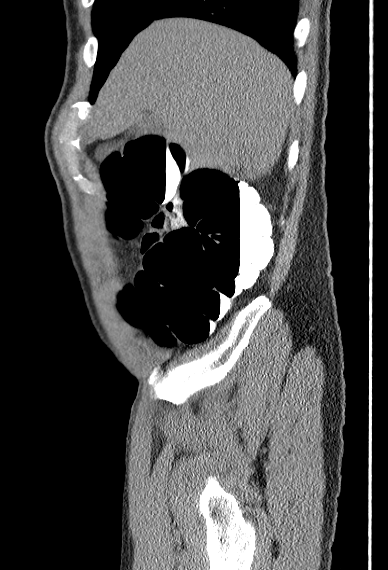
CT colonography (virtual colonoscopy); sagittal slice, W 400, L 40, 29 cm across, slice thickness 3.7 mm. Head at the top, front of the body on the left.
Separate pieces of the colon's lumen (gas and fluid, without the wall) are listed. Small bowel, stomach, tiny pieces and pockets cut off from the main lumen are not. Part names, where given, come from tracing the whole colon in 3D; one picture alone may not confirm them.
Pixels: a box is [left, top, right, bottom], an outline [x, y, x, y, ...], a point [x, y].
The fluid lies against the posterior wall of the bowel, so the patient is supine (face up).
The plane lies 10 cm right of the midline. Colon lumen: 2 pieces.
1. Transverse colon running into the right colic (hepatic) flexure: outline [146, 138, 162, 141, 170, 154, 173, 153, 171, 144, 175, 145, 183, 164, 173, 158, 179, 171, 174, 193, 164, 203, 152, 196, 150, 199, 157, 208, 148, 216, 140, 217, 115, 206, 140, 222, 132, 235, 122, 235, 110, 224, 111, 193, 102, 174, 103, 166, 114, 154, 122, 159, 128, 144]; 4.0 cm wide; 10% of it is fluid, tagged bright, near 1200 HU, up to 13 mm deep, fluid at [162, 148, 179, 202].
2. Ascending colon: outline [200, 171, 255, 191, 269, 217, 272, 254, 252, 285, 237, 294, 209, 288, 229, 302, 220, 318, 199, 312, 214, 323, 210, 333, 183, 341, 161, 321, 172, 341, 160, 341, 126, 315, 121, 296, 131, 288, 152, 311, 135, 282, 144, 273, 167, 288, 144, 266, 157, 245, 176, 254, 165, 243, 167, 235, 192, 228, 202, 252, 207, 250, 202, 236, 221, 245, 213, 236, 220, 237, 220, 231, 198, 229, 204, 215, 193, 224, 185, 216, 184, 203, 196, 194, 183, 196, 182, 186]; 3.9 cm wide; about 20% fluid, tagged bright, near 1160 HU, up to 31 mm deep, fluid at [231, 182, 272, 295], [217, 294, 229, 318] and [208, 321, 214, 333].